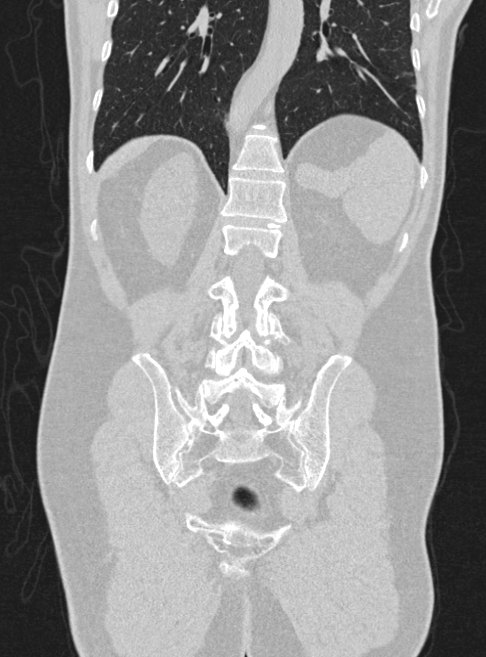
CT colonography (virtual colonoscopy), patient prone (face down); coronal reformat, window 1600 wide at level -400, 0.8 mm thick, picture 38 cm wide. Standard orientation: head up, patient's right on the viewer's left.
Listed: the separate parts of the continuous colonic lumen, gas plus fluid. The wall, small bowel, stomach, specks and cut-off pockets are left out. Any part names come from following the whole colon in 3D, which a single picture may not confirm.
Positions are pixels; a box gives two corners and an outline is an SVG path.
The open lumen of the colon shows in one place.
1. Rectum, near the midline: x1=235 y1=489 x2=252 y2=505; 0.9 cm wide; filled with gas.